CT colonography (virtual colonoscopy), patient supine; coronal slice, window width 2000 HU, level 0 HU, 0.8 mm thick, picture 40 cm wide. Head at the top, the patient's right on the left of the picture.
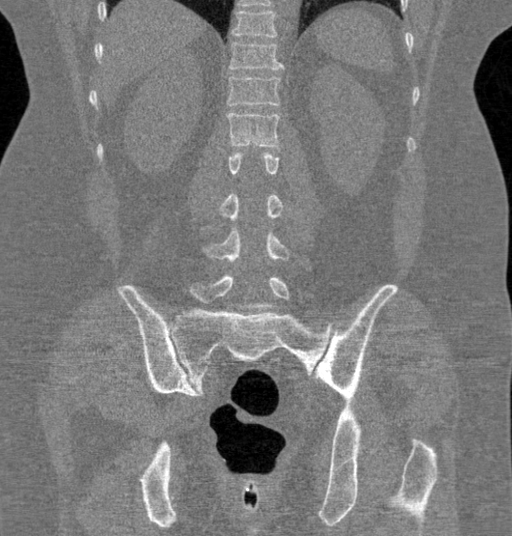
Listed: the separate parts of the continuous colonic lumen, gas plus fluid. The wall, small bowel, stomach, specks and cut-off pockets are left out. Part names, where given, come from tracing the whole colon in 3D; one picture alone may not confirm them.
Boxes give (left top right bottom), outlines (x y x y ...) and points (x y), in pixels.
Colon lumen: 2 pieces.
Rectum, near the midline, at outline (227 404 234 408 234 417 245 426 256 424 280 434 284 442 275 454 273 466 266 470 269 471 239 472 231 470 227 465 228 461 217 446 218 434 211 425 212 414): 3.6 cm wide, filled with gas. Loop of colon, near the midline, at (232 371 277 415): 2.9 cm wide, filled with gas.